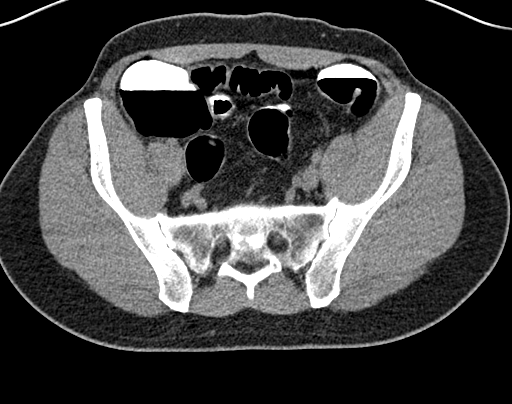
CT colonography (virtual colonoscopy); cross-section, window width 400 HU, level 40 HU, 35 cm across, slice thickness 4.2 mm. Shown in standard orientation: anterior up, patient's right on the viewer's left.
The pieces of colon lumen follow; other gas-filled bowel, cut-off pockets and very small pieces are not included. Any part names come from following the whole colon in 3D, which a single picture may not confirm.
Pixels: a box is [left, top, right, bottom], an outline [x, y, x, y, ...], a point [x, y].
Patient prone: fluid settles along the anterior wall.
Level: about 6 cm below the top of the iliac crests. The open lumen of the colon shows in 4 places.
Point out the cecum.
On the patient's right, [122, 61, 210, 136], 4.5 cm wide, 35% of it is fluid, tagged (1100 HU), up to 22 mm deep, fluid at [122, 61, 194, 92].
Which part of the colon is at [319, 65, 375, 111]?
Sigmoid colon near the descending colon, 2.1 cm wide, 35% of it is fluid, tagged (1140 HU), up to 12 mm deep, fluid at [319, 65, 374, 81].
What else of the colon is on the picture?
Sigmoid colon, on the patient's right, [187, 139, 220, 179], 2.1 cm wide, gas only.
Sigmoid colon, near the midline, [250, 106, 287, 153], 2.5 cm wide, 5% of it is fluid, tagged (630 HU), up to 4 mm deep, fluid at [274, 106, 287, 111].